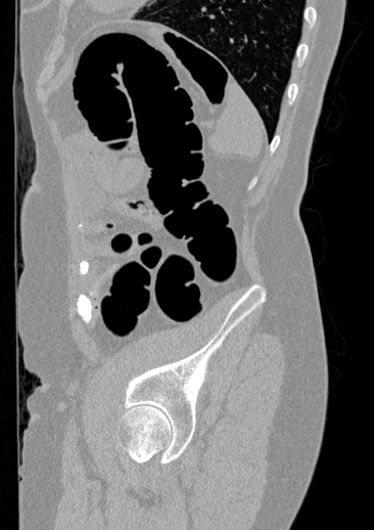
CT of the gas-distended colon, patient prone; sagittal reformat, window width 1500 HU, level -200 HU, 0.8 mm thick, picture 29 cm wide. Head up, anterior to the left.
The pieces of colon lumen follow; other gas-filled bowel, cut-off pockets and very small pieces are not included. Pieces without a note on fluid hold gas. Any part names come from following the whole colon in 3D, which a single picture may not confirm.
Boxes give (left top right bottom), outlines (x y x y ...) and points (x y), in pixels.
The plane lies 8 cm left of the midline. 4 separate pieces of colon lumen.
Descending colon running into the splenic flexure at outline (118 33 159 51 178 82 173 89 183 89 191 101 192 119 184 124 196 126 201 147 189 152 200 153 203 166 198 177 183 177 180 185 199 181 208 193 192 210 211 201 226 214 235 261 222 280 207 275 189 251 192 235 178 237 168 230 164 220 174 211 161 213 150 197 153 168 140 147 122 61 110 76 128 104 129 136 99 139 79 108 73 82 82 53 99 37): 4.0 cm wide. Sigmoid colon at (102 262 149 335): 2.8 cm wide. Sigmoid colon at (141 247 160 267): 1.3 cm wide. Sigmoid-descending junction at (156 256 200 320): 2.6 cm wide.